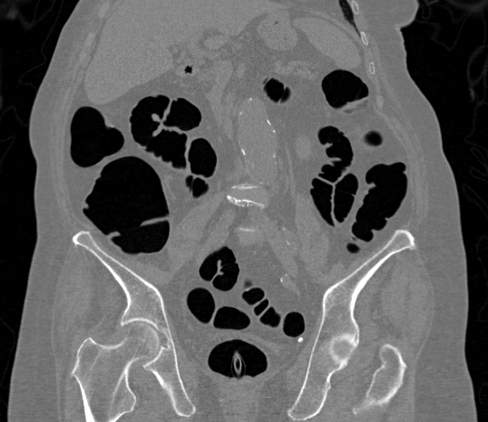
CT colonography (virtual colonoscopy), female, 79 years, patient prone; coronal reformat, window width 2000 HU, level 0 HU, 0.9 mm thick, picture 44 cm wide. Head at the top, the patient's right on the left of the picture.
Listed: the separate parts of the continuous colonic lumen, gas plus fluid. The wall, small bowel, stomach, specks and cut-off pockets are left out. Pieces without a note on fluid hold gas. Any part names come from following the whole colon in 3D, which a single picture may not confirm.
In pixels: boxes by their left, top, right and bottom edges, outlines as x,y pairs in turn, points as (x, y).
Colon lumen: 12 pieces.
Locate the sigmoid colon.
Near the midline, (l=214, t=307, r=249, b=328), 1.9 cm wide; near the midline, (l=243, t=288, r=263, b=303), 1.2 cm wide; near the midline, (l=255, t=300, r=267, b=314), 0.6 cm wide; near the midline, outline (271,307,274,313,277,314,279,317,277,324,273,326,269,323,263,322,260,319,265,312), 1.1 cm wide; on the patient's left, (l=284, t=312, r=303, b=336), 1.8 cm wide.
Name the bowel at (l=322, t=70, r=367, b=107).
Left colic (splenic) flexure, 2.9 cm wide.
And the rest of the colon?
Transverse colon near the hepatic flexure, on the patient's right, (l=71, t=107, r=123, b=166), 3.5 cm wide.
Cecum, on the patient's right, (l=84, t=157, r=168, b=252), 5.7 cm wide.
Rectosigmoid region, (l=187, t=288, r=214, b=321), 2.2 cm wide.
Rectum, near the midline, (l=209, t=340, r=266, b=376), 2.1 cm wide.
Descending colon near the sigmoid colon, on the patient's left, outline (396,163,404,165,402,173,406,179,405,192,399,205,393,214,384,217,385,223,381,228,370,230,372,236,369,240,357,237,352,230,354,223,357,222,357,213,364,204,366,195,376,186,374,182,366,181,366,174,374,166,382,164,390,166), 2.9 cm wide.
Transverse colon near the left colic (splenic) flexure, on the patient's left, (l=367, t=133, r=380, b=144), 0.9 cm wide.